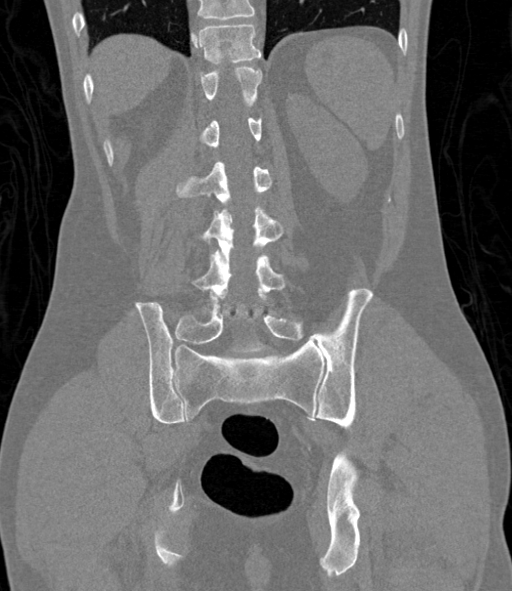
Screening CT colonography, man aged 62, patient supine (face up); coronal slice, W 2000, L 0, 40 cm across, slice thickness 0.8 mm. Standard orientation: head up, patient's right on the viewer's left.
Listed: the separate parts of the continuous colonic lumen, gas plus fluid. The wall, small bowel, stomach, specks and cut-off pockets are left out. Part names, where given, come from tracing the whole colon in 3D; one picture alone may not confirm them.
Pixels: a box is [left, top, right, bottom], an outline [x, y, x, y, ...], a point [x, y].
2 separate pieces of colon lumen.
Rectum, across the midline, at [201, 455, 292, 515]: 3.6 cm wide, no fluid. Upper rectum or lowest sigmoid colon, near the midline, at [222, 415, 277, 456]: 3.0 cm wide, no fluid.